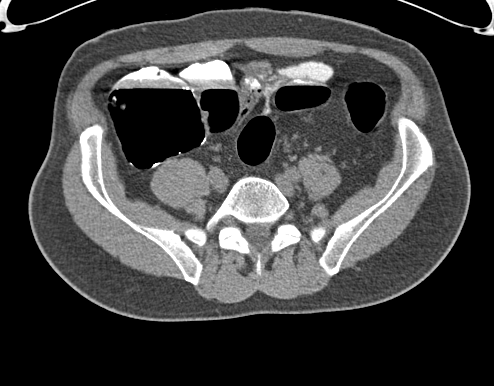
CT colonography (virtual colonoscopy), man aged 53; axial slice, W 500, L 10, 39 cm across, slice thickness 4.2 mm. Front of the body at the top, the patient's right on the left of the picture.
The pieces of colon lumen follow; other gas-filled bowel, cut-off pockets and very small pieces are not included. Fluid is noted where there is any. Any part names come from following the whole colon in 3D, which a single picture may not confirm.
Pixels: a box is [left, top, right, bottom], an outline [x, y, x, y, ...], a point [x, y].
Position: prone (face down), as the fluid layers on the front side.
Height: about 4 cm below the iliac crests. The open lumen of the colon shows in 5 places.
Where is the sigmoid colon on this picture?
Near the midline, [238, 117, 274, 163], 2.5 cm wide; on the patient's left, [276, 79, 328, 109], 2.2 cm wide, about 20% fluid, about 110 HU, up to 6 mm deep, fluid at [284, 79, 320, 86]; sigmoid colon near the descending colon, on the patient's left, [346, 84, 383, 131], 2.7 cm wide.
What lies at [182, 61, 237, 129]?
Cecum, 2.5 cm wide, fluid fills about 50%, tagged bright, near 690 HU, up to 23 mm deep, fluid at [182, 61, 235, 90].
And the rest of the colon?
Cecum near the ascending colon, on the patient's right, [110, 68, 203, 167], 5.7 cm wide, 20% of it is fluid, tagged (260 HU), up to 18 mm deep, fluid at [116, 68, 187, 90].